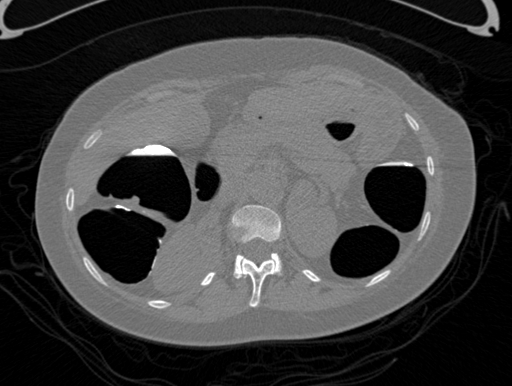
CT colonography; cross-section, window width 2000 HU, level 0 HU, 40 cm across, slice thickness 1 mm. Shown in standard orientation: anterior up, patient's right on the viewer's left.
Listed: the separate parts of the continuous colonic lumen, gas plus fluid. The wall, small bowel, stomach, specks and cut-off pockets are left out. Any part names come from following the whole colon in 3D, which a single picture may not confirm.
Boxes give (left top right bottom), outlines (x y x y ...) and points (x y), in pixels.
The fluid lies against the anterior wall of the bowel, so the patient is prone (face down).
Height: about 14 cm above the iliac crests. 5 separate pieces of colon lumen.
1. Hepatic flexure, on the patient's right: (78 209 164 282); 5.0 cm wide; gas-filled; some tagged residue lies along the wall.
2. Transverse colon running into the hepatic flexure, on the patient's right: (97 157 190 220); 4.0 cm wide; gas-filled, no fluid.
3. Transverse colon near the hepatic flexure, on the patient's right: (126 144 176 155); 0.9 cm wide; filled with fluid, tagged (1740 HU).
4. Descending colon, on the patient's left: (331 226 398 277); 3.8 cm wide; gas only.
5. Transverse colon near the splenic flexure, on the patient's left: (365 162 425 231); 4.5 cm wide; fluid fills about 5%, tagged (700 HU), up to 4 mm deep, fluid at (381 162 412 166).